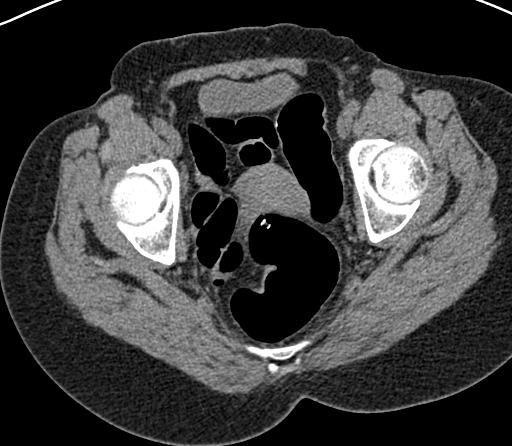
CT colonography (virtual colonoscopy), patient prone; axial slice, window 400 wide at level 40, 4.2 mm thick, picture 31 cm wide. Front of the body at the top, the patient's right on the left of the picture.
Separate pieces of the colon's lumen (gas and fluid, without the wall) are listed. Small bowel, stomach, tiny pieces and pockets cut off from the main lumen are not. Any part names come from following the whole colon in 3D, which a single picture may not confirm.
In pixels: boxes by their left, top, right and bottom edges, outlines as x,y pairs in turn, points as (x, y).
Level: about 11 cm below the iliac crests. Colon lumen: 2 pieces.
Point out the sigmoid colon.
On the patient's left, outline (305,96,314,96,321,103,319,127,328,139,330,161,340,184,339,201,328,218,315,215,309,190,299,180,285,152,279,129,279,118,285,107), 2.6 cm wide, no fluid.
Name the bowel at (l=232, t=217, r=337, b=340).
Rectum near the sigmoid colon, 3.6 cm wide, no fluid.